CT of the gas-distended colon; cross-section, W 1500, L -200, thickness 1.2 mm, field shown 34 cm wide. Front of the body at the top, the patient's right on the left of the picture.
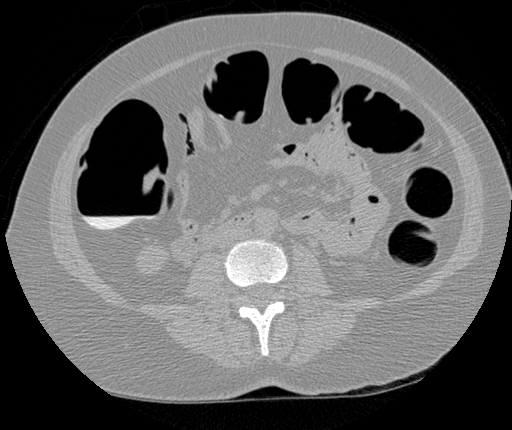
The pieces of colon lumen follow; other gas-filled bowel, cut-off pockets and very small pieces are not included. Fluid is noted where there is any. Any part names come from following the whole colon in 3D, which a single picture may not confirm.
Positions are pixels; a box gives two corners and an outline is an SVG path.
The fluid lies against the back wall of the bowel, so the patient is supine (lying on the back).
Height: about 4 cm above the top of the iliac crests. Colon lumen: 6 pieces.
| Part | Side | Place | Width | Content |
| --- | --- | --- | --- | --- |
| ascending colon near the cecum | on the patient's right | x1=77 y1=100 x2=166 y2=228 | 4.6 cm | 10% of it is fluid, contrast-tagged, about 390 HU, up to 10 mm deep, fluid at x1=83 y1=214 x2=154 y2=228 |
| transverse colon | near the midline | x1=204 y1=51 x2=267 y2=122 | 3.2 cm | gas |
| transverse colon | on the patient's left | x1=282 y1=59 x2=337 y2=123 | 3.3 cm | gas |
| transverse colon | on the patient's left | x1=343 y1=85 x2=423 y2=152 | 3.3 cm | gas |
| descending colon | on the patient's left | x1=389 y1=221 x2=434 y2=262 | 1.8 cm | gas |
| transverse colon | on the patient's left | x1=407 y1=168 x2=451 y2=216 | 2.8 cm | gas |